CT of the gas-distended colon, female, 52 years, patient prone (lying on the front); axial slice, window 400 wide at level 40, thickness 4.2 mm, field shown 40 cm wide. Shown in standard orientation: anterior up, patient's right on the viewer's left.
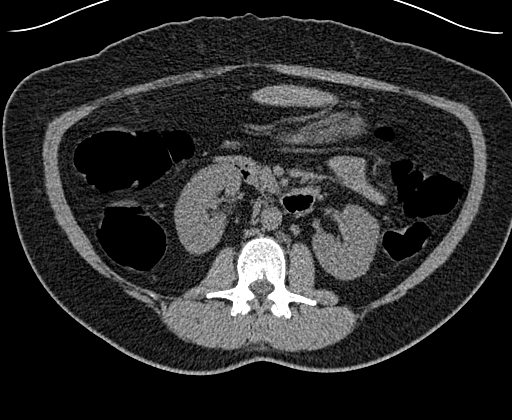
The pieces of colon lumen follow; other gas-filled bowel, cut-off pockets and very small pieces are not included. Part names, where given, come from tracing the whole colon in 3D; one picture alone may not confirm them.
Boxes give (left top right bottom), outlines (x y x y ...) and points (x y), in pixels.
Level: about 8 cm above the iliac crests. The open lumen of the colon shows in 8 places.
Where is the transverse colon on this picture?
On the patient's right, (75 133 169 188), 4.2 cm wide, filled with gas; on the patient's right, (164 133 192 158), 1.6 cm wide, gas-filled, no fluid; on the patient's left, (399 163 409 174), 0.6 cm wide, filled with gas; on the patient's left, outline (413 173 418 173 421 176 421 179 417 184 404 193 400 188 400 184), 0.9 cm wide, gas-filled, no fluid; on the patient's left, (405 177 458 214), 2.4 cm wide, no fluid.
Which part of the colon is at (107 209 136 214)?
Ascending colon near the right colic (hepatic) flexure, 0.4 cm wide, gas only.
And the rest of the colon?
Ascending colon near the right colic (hepatic) flexure, on the patient's right, (103 217 164 268), 3.6 cm wide, gas-filled, no fluid.
Descending colon, on the patient's left, outline (419 225 422 225 427 232 422 232 423 239 419 246 411 253 401 258 395 258 392 256 384 243 385 234 390 232 402 237 410 229 418 230), 1.6 cm wide, gas only.